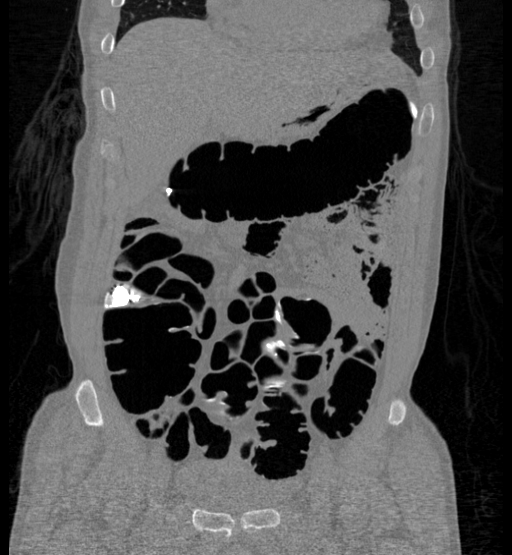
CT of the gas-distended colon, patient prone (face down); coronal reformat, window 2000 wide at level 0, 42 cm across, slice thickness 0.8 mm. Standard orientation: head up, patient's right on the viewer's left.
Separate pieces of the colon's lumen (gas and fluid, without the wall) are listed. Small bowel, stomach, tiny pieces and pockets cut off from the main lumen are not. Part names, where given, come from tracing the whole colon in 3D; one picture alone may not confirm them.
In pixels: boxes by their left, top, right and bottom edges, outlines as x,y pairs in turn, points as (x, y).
10 separate pieces of colon lumen.
Cecum near the ascending colon, on the patient's right, at (l=103, t=285, r=141, b=306): 1.6 cm wide, fluid-filled, almost no gas, tagged bright, near 2680 HU. Cecum, on the patient's right, at (l=103, t=303, r=200, b=413): 5.0 cm wide, gas-filled; some tagged residue lies along the wall. Transverse colon near the hepatic flexure, across the midline, at outline (392,88,405,98,412,119,409,148,400,158,392,154,378,181,356,184,353,197,270,219,239,220,226,209,220,221,208,219,202,207,201,217,192,218,171,203,174,167,181,160,181,171,187,171,188,156,203,144,219,144,219,161,225,144,233,141,251,144,252,154,257,147,278,145,288,152,293,143,318,137,330,120,369,92): 5.7 cm wide, gas, with bright residue at its wall. Sigmoid colon, near the midline, at outline (239,362,248,367,251,371,250,374,254,377,254,379,246,382,246,386,249,389,256,386,257,390,252,399,247,399,244,402,246,410,241,414,234,415,229,412,232,407,224,401,229,394,225,390,219,389,213,396,208,397,202,390,202,381,208,374,222,373): 2.1 cm wide, gas-filled; some tagged residue lies along the wall. Sigmoid colon, on the patient's left, at outline (276,391,288,396,298,406,294,406,289,413,304,416,305,420,299,422,304,426,299,426,297,431,306,431,309,440,307,449,299,450,300,454,306,455,301,469,296,469,291,475,269,478,255,471,258,464,256,460,252,463,252,460,258,448,265,451,278,442,275,438,261,439,257,427,267,427,270,423,262,418,256,419,259,413,273,409,265,404,264,398,274,397,270,392): 2.6 cm wide, a trace of fluid. Sigmoid colon, on the patient's left, at (l=278, t=350, r=287, b=361): 0.6 cm wide, gas-filled; some tagged residue lies along the wall. Sigmoid colon, on the patient's left, at (l=281, t=297, r=330, b=345): 3.0 cm wide, gas-filled; some tagged residue lies along the wall. Sigmoid colon, on the patient's left, at (l=294, t=356, r=321, b=379): 1.7 cm wide, no fluid. Sigmoid colon near the descending colon, on the patient's left, at outline (349,359,372,369,375,373,374,383,365,400,365,411,357,411,361,416,358,422,348,423,351,427,348,434,343,436,337,429,337,437,330,437,314,422,311,410,315,400,323,398,322,413,327,413,330,417,336,411,329,404,330,388,340,366): 3.1 cm wide, no fluid. Sigmoid-descending junction, on the patient's left, at (l=355, t=351, r=373, b=362): 0.7 cm wide, gas-filled, no fluid.